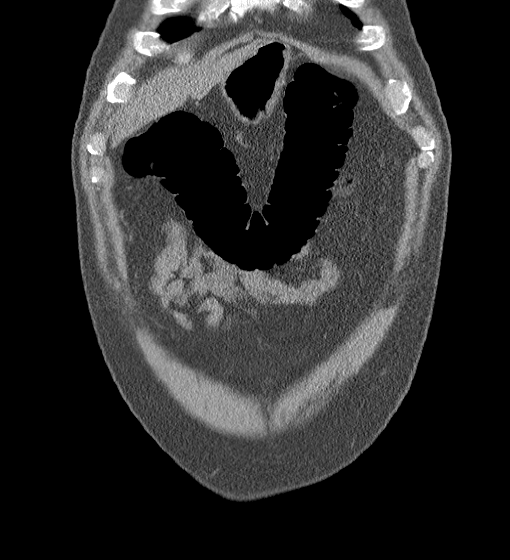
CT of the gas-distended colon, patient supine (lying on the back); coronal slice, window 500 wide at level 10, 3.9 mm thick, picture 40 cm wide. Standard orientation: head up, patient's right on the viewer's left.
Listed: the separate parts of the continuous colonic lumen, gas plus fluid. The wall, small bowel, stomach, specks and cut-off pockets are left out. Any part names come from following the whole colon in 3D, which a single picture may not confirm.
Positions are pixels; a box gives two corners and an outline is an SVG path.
The open lumen of the colon shows in one place.
1. Transverse colon running into the hepatic flexure, across the midline: outline M306 64L354 93L350 105L331 91L338 101L330 108L341 106L351 114L346 141L335 143L345 147L341 164L332 168L336 175L323 189L329 193L326 204L298 249L269 266L243 267L203 239L177 200L180 192L165 185L166 174L155 172L153 157L146 161L150 173L127 169V143L179 112L196 118L197 130L208 124L220 135L217 151L226 149L237 168L241 205L249 207L243 230L251 228L255 212L267 227L264 209L272 205L276 171L287 151L286 91L291 83L306 82L296 78Z; 4.7 cm wide; no fluid.